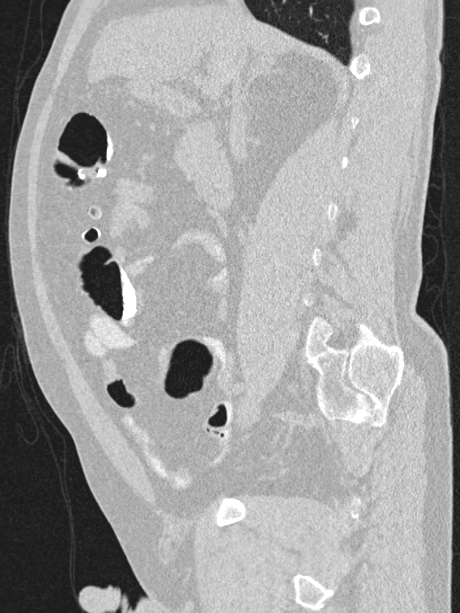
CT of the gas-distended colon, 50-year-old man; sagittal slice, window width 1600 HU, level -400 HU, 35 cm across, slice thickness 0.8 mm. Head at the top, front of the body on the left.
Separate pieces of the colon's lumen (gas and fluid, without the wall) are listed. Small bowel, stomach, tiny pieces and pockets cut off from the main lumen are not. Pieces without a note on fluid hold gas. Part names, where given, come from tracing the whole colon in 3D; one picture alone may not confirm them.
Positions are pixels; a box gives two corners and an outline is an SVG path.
The fluid lies against the back wall of the bowel, so the patient is supine (face up).
The plane lies 4 cm right of the midline. Colon lumen: 5 pieces.
1. Transverse colon: outline M59 163L75 169L77 179L81 180V183H70V178L58 174L55 165Z; 0.9 cm wide; gas-filled; some tagged residue lies along the wall.
2. Transverse colon: x1=58 y1=113 x2=111 y2=166; 3.4 cm wide; 5% of it is fluid, contrast-tagged, about 790 HU, up to 5 mm deep, fluid at x1=106 y1=134 x2=111 y2=159.
3. Transverse colon: outline M96 247L106 249L110 255L102 264L108 265L113 261L119 265L134 290L135 311L125 321L108 314L84 289L80 265L83 257Z; 3.1 cm wide; 20% of it is fluid, tagged (990 HU), up to 13 mm deep, fluid at x1=119 y1=266 x2=135 y2=321.
4. Transverse colon: x1=85 y1=228 x2=100 y2=241; 0.7 cm wide.
5. Cecum: x1=165 y1=340 x2=211 y2=397; 2.8 cm wide.